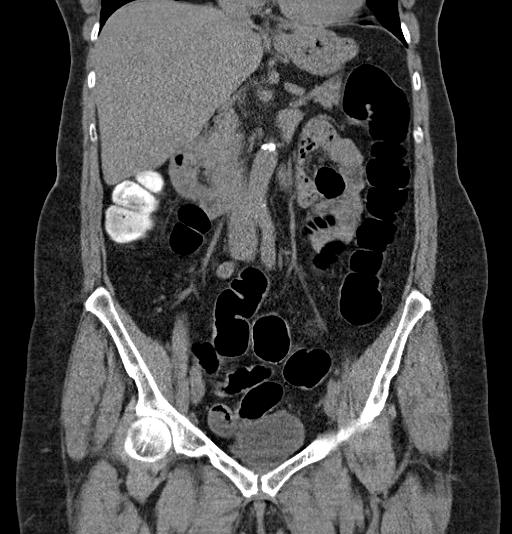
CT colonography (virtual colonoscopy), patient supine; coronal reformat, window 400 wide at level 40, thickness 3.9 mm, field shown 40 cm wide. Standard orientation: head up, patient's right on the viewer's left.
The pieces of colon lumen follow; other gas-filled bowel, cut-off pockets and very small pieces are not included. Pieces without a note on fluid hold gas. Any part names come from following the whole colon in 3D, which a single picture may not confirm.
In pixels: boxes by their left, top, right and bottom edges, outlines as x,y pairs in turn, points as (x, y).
The open lumen of the colon shows in 8 places.
1. Ascending colon, on the patient's right: (l=105, t=184, r=156, b=237); 2.1 cm wide; fluid-filled, almost no gas, contrast-tagged, about 210 HU.
2. Sigmoid colon, near the midline: outline (249,270,257,271,262,276,264,285,254,309,248,316,238,312,230,316,233,320,246,324,247,337,241,353,225,355,219,351,216,340,219,333,218,300,226,290,239,300,247,300,248,296,235,288,233,283,235,281,244,283,246,279,243,275); 2.3 cm wide.
3. Sigmoid colon, near the midline: (l=254, t=318, r=288, b=360); 2.6 cm wide.
4. Sigmoid colon, on the patient's left: (l=284, t=351, r=328, b=385); 2.3 cm wide.
5. Sigmoid-descending junction, on the patient's left: (l=341, t=275, r=379, b=323); 2.8 cm wide.
6. Descending colon running into the left colic (splenic) flexure, on the patient's left: outline (365,66,383,73,402,92,407,108,404,133,395,143,401,150,397,159,407,170,407,177,395,189,403,197,390,219,376,215,368,206,371,190,380,189,371,182,368,167,371,161,380,158,374,154,374,148,388,141,373,133,376,106,372,101,364,101,360,104,364,116,356,117,347,113,344,105,349,79); 2.6 cm wide.
7. Sigmoid-descending junction, on the patient's left: (l=352, t=251, r=380, b=272); 1.5 cm wide.
8. Descending colon, on the patient's left: (l=358, t=219, r=390, b=248); 2.1 cm wide.